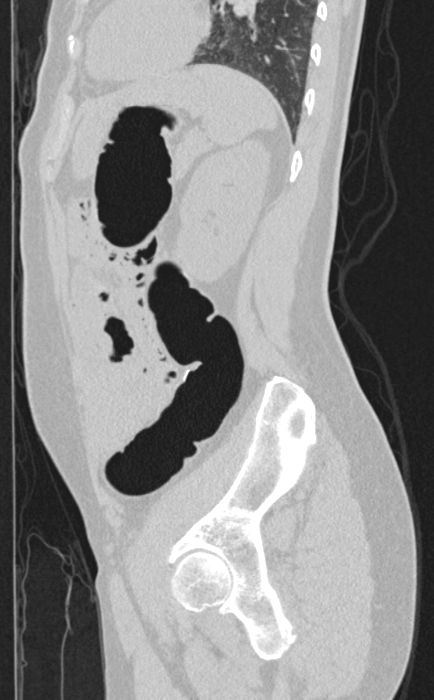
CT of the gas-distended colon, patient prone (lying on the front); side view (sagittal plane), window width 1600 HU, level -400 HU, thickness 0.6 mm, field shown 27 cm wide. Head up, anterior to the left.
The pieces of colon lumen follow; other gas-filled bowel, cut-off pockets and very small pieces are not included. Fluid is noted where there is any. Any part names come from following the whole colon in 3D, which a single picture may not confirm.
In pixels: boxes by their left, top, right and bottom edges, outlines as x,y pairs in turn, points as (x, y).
The plane lies 6 cm left of the midline. Colon lumen: 2 pieces.
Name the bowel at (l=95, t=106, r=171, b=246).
Splenic flexure running into the transverse colon, 4.5 cm wide.
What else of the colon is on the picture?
Descending colon near the sigmoid colon, outline (162,264,176,267,188,287,210,302,212,311,205,317,207,322,220,316,231,326,243,366,240,387,214,432,192,441,194,452,182,458,178,470,149,492,128,494,107,478,107,463,116,453,123,453,137,434,160,419,189,372,203,364,200,360,181,364,171,355,159,332,149,304,149,290), 3.3 cm wide.